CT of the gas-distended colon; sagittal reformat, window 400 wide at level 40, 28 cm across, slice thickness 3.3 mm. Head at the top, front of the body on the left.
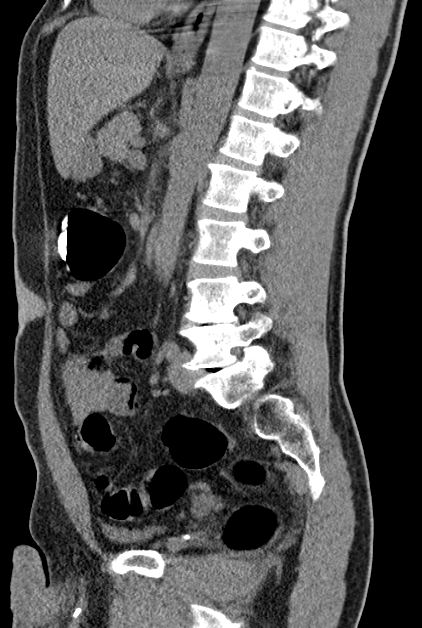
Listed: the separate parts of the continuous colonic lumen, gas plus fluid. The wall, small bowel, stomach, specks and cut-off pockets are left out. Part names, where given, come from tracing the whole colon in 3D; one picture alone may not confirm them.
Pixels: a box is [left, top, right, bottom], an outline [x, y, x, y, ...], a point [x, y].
The fluid lies against the anterior wall of the bowel, so the patient is prone (face down).
The plane lies 2 cm left of the midline. 7 separate pieces of colon lumen.
1. Transverse colon: [58, 211, 123, 271]; 3.6 cm wide; 10% of it is fluid, contrast-tagged, about 1030 HU, up to 9 mm deep, fluid at [58, 219, 71, 264].
2. Sigmoid colon: [83, 417, 113, 447]; 1.6 cm wide; gas only.
3. Sigmoid colon: [104, 492, 127, 518]; 1.2 cm wide; gas-filled, no fluid.
4. Sigmoid colon: [153, 466, 184, 507]; 1.8 cm wide; filled with gas.
5. Rectosigmoid region: [164, 418, 224, 467]; 3.0 cm wide; gas-filled, no fluid.
6. Rectum: [229, 510, 268, 544]; 1.9 cm wide; no fluid.
7. Rectosigmoid region: [241, 468, 257, 478]; 0.6 cm wide; gas only.